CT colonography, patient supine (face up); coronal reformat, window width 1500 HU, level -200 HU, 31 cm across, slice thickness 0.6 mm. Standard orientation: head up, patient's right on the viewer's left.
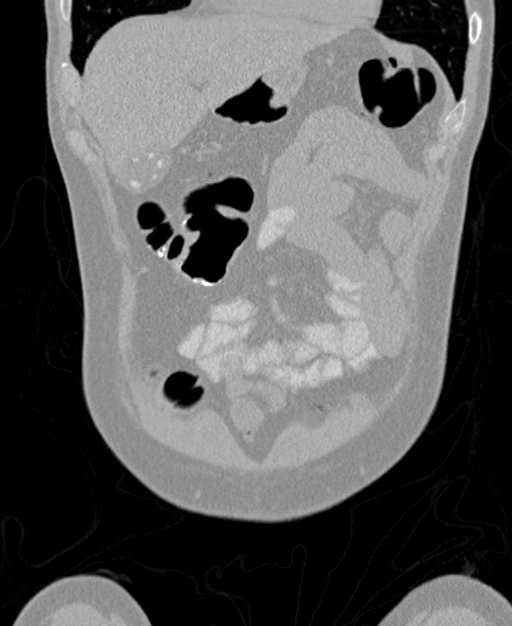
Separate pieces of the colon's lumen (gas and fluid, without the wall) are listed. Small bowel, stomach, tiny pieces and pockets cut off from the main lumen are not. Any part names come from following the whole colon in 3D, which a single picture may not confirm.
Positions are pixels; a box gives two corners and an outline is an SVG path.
The open lumen of the colon shows in 5 places.
1. Transverse colon running into the right colic (hepatic) flexure, on the patient's right: outline M144 203H154L158 206L163 213V219L160 221V224L162 225L163 223H167L171 231V234L165 242L157 248H154L147 240L148 236L153 232L156 226L154 225L153 227L144 229L138 219L139 208Z; 1.4 cm wide; gas-filled, no fluid.
2. Cecum, on the patient's right: x1=165 y1=372 x2=202 y2=405; 1.6 cm wide; filled with gas.
3. Transverse colon near the right colic (hepatic) flexure, on the patient's right: x1=168 y1=236 x2=183 y2=258; 0.7 cm wide; no fluid.
4. Transverse colon, on the patient's right: outline M228 178L244 180L252 192L250 205L247 210H240L216 202L214 209L228 220L239 218L247 226L246 235L233 249L223 275L216 281L191 276L182 266L201 231L190 229L187 224L193 213L187 212L185 203L191 193Z; 2.3 cm wide; gas, with bright residue at its wall.
5. Left colic (splenic) flexure, on the patient's left: outline M370 59L379 61L384 83L402 69H409L419 104V69H425L431 74L434 81L433 95L403 125H384L380 120L383 107L374 105L369 110L365 105L359 73L363 64Z; 2.2 cm wide; gas only.